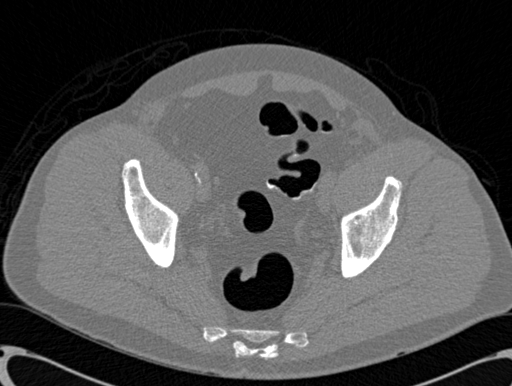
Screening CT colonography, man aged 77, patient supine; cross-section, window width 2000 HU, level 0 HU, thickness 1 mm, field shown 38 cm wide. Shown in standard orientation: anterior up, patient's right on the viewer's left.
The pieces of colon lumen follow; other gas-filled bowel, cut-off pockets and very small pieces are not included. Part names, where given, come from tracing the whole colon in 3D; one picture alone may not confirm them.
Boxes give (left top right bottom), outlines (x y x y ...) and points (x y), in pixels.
Level: about 11 cm below the iliac crests. The open lumen of the colon shows in 5 places.
Colonic loop, near the midline, at (224 253 292 310): 2.7 cm wide, gas only. Colonic loop, near the midline, at (238 191 272 231): 1.9 cm wide, gas only. Colonic loop, near the midline, at (260 103 297 134): 1.9 cm wide, gas only. Colonic loop, on the patient's left, at outline (283 158 291 164 309 159 315 161 319 165 317 178 310 187 301 189 297 195 290 196 286 191 269 181 270 179 278 181 283 176 294 178 299 178 301 176 302 172 298 169 281 167 279 161 283 161): 1.4 cm wide, gas-filled; some tagged residue lies along the wall. Colonic loop, on the patient's left, at (302 113 316 130): 0.7 cm wide, gas only.